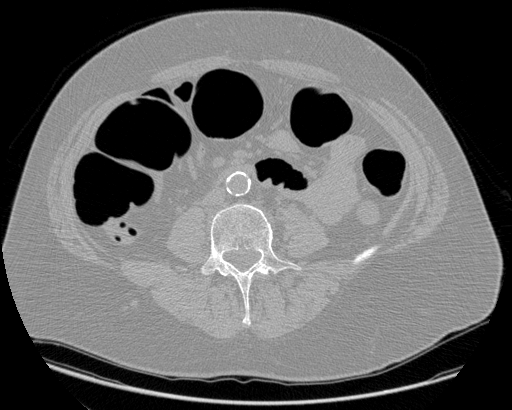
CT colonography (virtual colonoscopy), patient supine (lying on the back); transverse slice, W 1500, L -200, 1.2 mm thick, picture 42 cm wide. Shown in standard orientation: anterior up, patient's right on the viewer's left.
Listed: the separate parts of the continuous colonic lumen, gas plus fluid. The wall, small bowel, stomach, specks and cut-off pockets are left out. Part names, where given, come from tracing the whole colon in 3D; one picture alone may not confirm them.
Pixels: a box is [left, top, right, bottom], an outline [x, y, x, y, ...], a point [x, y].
Height: at the iliac crests. 5 separate pieces of colon lumen.
1. Cecum, on the patient's right: [74, 153, 153, 224]; 4.7 cm wide; gas only.
2. Ascending colon, on the patient's right: [96, 99, 190, 169]; 5.1 cm wide; no fluid.
3. Transverse colon, near the midline: [192, 69, 262, 137]; 5.3 cm wide; gas only.
4. Transverse colon, on the patient's left: [291, 89, 351, 146]; 4.0 cm wide; no fluid.
5. Junction of the sigmoid and descending colon, on the patient's left: [363, 150, 404, 195]; 3.1 cm wide; no fluid.
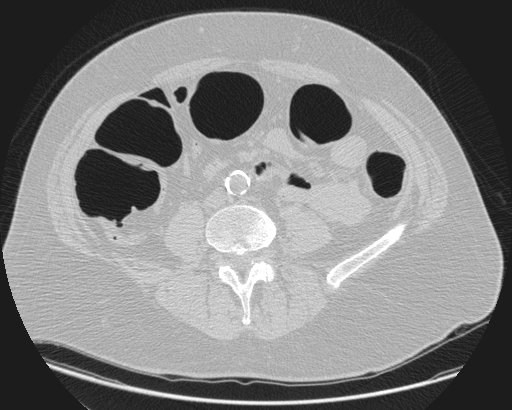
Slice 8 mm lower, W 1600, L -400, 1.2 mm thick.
Colon lumen: 5 pieces.
1. Cecum, on the patient's right: [75, 150, 159, 221]; 4.9 cm wide; gas only.
2. Upper cecum or lowest ascending colon, on the patient's right: outline [131, 100, 144, 101, 151, 107, 163, 109, 170, 116, 181, 143, 180, 154, 175, 161, 164, 166, 142, 155, 113, 150, 96, 140, 96, 133, 104, 120]; 4.2 cm wide; gas only.
3. Transverse colon, near the midline: [190, 72, 262, 139]; 5.3 cm wide; gas-filled, no fluid.
4. Transverse colon, on the patient's left: [290, 84, 350, 143]; 4.1 cm wide; filled with gas.
5. Junction of the sigmoid and descending colon, on the patient's left: [367, 152, 404, 197]; 2.6 cm wide; gas only.
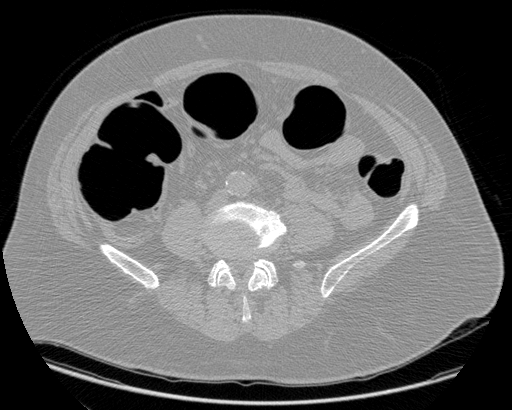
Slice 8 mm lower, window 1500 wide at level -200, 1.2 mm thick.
5 separate pieces of colon lumen.
1. Cecum near the ascending colon, on the patient's right: [79, 103, 181, 220]; 5.2 cm wide; filled with gas.
2. Transverse colon, near the midline: [184, 73, 256, 138]; 4.7 cm wide; no fluid.
3. Transverse colon, on the patient's left: [283, 86, 345, 148]; 4.3 cm wide; filled with gas.
4. Junction of the sigmoid and descending colon, on the patient's left: [359, 156, 374, 176]; 1.1 cm wide; gas only.
5. Junction of the sigmoid and descending colon, on the patient's left: [368, 159, 403, 196]; 2.4 cm wide; no fluid.